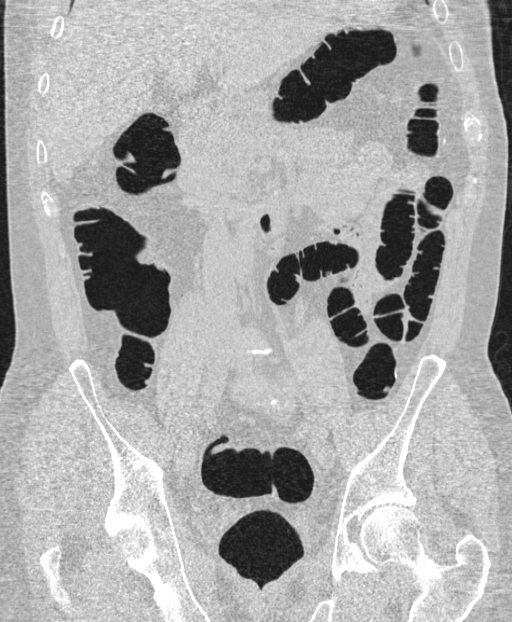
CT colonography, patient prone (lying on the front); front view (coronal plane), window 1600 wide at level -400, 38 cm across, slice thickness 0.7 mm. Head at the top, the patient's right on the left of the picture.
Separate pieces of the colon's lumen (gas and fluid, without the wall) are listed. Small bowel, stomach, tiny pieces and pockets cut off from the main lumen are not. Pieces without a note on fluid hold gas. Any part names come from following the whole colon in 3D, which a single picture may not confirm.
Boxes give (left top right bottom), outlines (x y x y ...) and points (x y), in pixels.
The open lumen of the colon shows in 9 places.
Cecum, on the patient's right, at outline (89 209 105 209 128 223 144 238 134 254 135 260 141 265 153 265 169 276 169 314 159 333 149 336 128 329 114 308 97 309 89 302 85 281 91 277 86 274 92 268 82 268 79 257 91 257 93 251 80 249 83 243 78 242 75 227 100 220 74 218 77 212): 4.2 cm wide. Transverse colon near the hepatic flexure, on the patient's right, at outline (150 113 167 123 161 129 172 136 179 162 175 167 166 167 160 176 166 179 174 175 172 179 150 185 141 192 129 192 122 189 116 172 122 167 135 175 136 171 125 164 137 161 128 150 121 159 116 156 114 147 133 123): 3.1 cm wide. Sigmoid colon, across the midline, at (202 437 313 501): 3.4 cm wide. Rectum, near the midline, at outline (257 511 279 515 294 530 302 548 300 557 276 578 264 582 261 588 251 577 242 576 219 549 227 531 243 517): 4.9 cm wide. Transverse colon near the splenic flexure, on the patient's left, at outline (371 30 391 34 395 54 389 62 379 62 352 80 345 97 333 101 325 98 325 107 317 117 297 122 275 117 273 105 276 98 283 98 279 93 283 79 296 70 310 85 301 66 310 57 316 57 323 43 329 51 332 49 325 39 329 34 337 37 343 31 348 34): 3.2 cm wide. Sigmoid-descending junction, on the patient's left, at (354 344 394 398): 2.5 cm wide. Descending colon, on the patient's left, at (408 120 437 155): 1.9 cm wide. Descending colon near the splenic flexure, on the patient's left, at (415 109 435 117): 0.7 cm wide. Descending colon near the splenic flexure, on the patient's left, at (419 84 437 100): 1.2 cm wide.